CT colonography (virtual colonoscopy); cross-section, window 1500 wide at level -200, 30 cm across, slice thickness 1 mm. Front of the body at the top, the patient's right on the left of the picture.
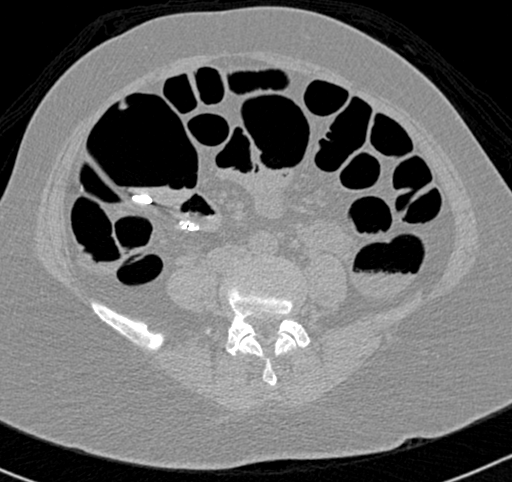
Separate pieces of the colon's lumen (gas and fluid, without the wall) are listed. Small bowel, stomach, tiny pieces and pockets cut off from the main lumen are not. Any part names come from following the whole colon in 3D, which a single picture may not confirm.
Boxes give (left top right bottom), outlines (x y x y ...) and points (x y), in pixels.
The fluid lies against the posterior wall of the bowel, so the patient is supine.
The slice lies at the iliac crests. 4 separate pieces of colon lumen.
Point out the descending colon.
On the patient's left, (352 235 423 296), 3.1 cm wide, fluid fills about 40%, not tagged, about 10 HU, up to 16 mm deep, fluid at (352 269 415 296).
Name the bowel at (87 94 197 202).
Cecum, 5.0 cm wide, about 10% fluid, about 120 HU, up to 11 mm deep, fluid at (127 185 194 202).
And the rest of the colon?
Cecum near the ascending colon, on the patient's right, outline (84 165 88 166 104 185 117 196 119 199 117 201 103 200 97 195 86 190 81 181 81 171), 1.0 cm wide, no fluid.
Transverse colon, near the midline, (242 95 308 176), 3.2 cm wide, fluid fills about 5%, not tagged, about 30 HU, up to 8 mm deep, fluid at (271 164 299 176).